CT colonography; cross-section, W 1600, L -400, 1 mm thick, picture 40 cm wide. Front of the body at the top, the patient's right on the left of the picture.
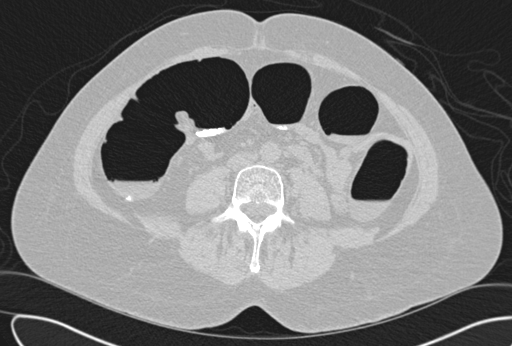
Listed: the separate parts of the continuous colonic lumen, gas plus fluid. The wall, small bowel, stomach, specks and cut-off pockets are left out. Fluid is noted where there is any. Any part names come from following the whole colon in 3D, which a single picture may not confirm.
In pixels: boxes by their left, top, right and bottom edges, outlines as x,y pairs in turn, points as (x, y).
The fluid lies against the posterior wall of the bowel, so the patient is supine (face up).
Level: about 1 cm above the iliac crests. Colon lumen: 4 pieces.
1. Stretch from the ascending colon to the cecum, on the patient's right: outline (216,57,233,61,244,74,248,100,243,113,229,128,200,136,188,112,175,111,173,126,184,135,184,140,157,177,157,191,147,199,123,200,108,185,103,167,101,150,109,129,124,119,122,112,131,99,138,101,137,90,161,71,180,63); 5.2 cm wide; about 10% fluid, not tagged, about 20 HU, up to 19 mm deep, fluid at (l=197, t=127, r=225, b=136) and (l=108, t=179, r=160, b=202).
2. Transverse colon, near the midline: (l=252, t=63, r=310, b=129); 4.2 cm wide; fluid fills about 5%, near 180 HU, up to 5 mm deep, fluid at (l=273, t=123, r=294, b=129).
3. Transverse colon, on the patient's left: (l=319, t=87, r=377, b=151); 4.2 cm wide; 20% of it is fluid, untagged (30 HU), up to 15 mm deep, fluid at (l=326, t=133, r=368, b=151).
4. Descending colon near the sigmoid colon, on the patient's left: (l=350, t=141, r=406, b=219); 3.3 cm wide; about 25% fluid, untagged (20 HU), up to 18 mm deep, fluid at (l=350, t=197, r=390, b=219).